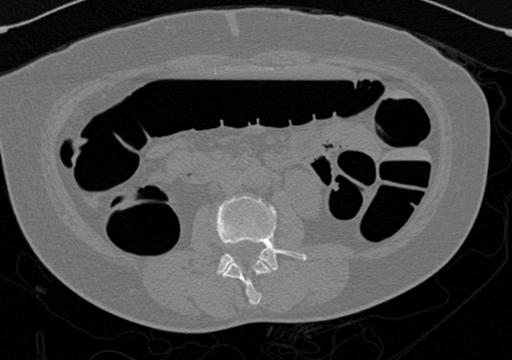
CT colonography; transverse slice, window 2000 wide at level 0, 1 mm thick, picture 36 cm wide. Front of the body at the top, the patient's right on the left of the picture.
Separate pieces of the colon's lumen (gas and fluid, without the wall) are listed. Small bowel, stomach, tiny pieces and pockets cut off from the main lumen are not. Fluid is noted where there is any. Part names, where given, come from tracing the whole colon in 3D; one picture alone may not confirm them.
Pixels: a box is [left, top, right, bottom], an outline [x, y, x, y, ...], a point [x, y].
Position: prone (face down), as the fluid layers on the front side.
The slice lies about 6 cm above the iliac crests. The open lumen of the colon shows in 7 places.
1. Transverse colon, on the patient's right: [60, 141, 72, 166]; 0.8 cm wide.
2. Transverse colon, across the midline: outline [216, 62, 278, 69, 337, 65, 371, 70, 379, 77, 383, 91, 356, 113, 341, 116, 333, 110, 325, 118, 316, 118, 312, 113, 310, 120, 300, 124, 293, 124, 289, 118, 285, 126, 264, 125, 256, 117, 255, 123, 248, 120, 246, 125, 236, 127, 224, 124, 220, 118, 215, 127, 191, 127, 160, 136, 151, 136, 142, 126, 146, 140, 138, 149, 113, 131, 118, 142, 138, 156, 135, 170, 106, 189, 81, 187, 75, 167, 80, 148, 89, 140, 81, 134, 94, 117, 154, 82, 157, 76, 173, 69]; 4.3 cm wide; 15% of it is fluid, untagged (40 HU), up to 18 mm deep, fluid at [154, 62, 379, 87].
3. Ascending colon, on the patient's right: [107, 203, 179, 254]; 3.6 cm wide.
4. Ascending colon, on the patient's right: [138, 186, 167, 200]; 0.9 cm wide.
5. Descending colon, on the patient's left: outline [381, 186, 415, 190, 423, 194, 417, 204, 409, 202, 413, 209, 396, 231, 374, 241, 363, 235, 361, 223]; 2.8 cm wide.
6. Transverse colon, on the patient's left: [375, 91, 429, 146]; 3.1 cm wide; 10% of it is fluid, about 100 HU, up to 6 mm deep, fluid at [386, 91, 412, 99].
7. Descending colon, on the patient's left: [380, 152, 429, 186]; 1.9 cm wide; fluid fills about 10%, about 130 HU, up to 8 mm deep, fluid at [410, 152, 429, 163].
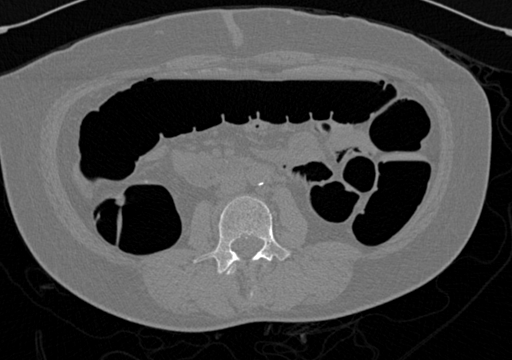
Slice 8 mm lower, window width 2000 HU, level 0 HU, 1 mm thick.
Colon lumen: 5 pieces.
1. Transverse colon, across the midline: outline [217, 64, 270, 73, 317, 64, 360, 68, 385, 76, 395, 94, 371, 111, 367, 119, 354, 123, 333, 119, 332, 110, 325, 119, 315, 119, 309, 111, 308, 119, 301, 122, 290, 121, 286, 114, 285, 121, 279, 123, 260, 118, 258, 110, 254, 118, 249, 114, 242, 123, 226, 120, 222, 112, 219, 123, 201, 130, 194, 125, 190, 131, 173, 136, 164, 136, 160, 131, 155, 144, 138, 156, 132, 171, 123, 178, 89, 178, 83, 173, 80, 130, 90, 112, 98, 112, 118, 92, 154, 74, 176, 69, 205, 70]; 4.5 cm wide; 15% of it is fluid, not tagged, about 30 HU, fluid at [152, 64, 390, 88].
2. Ascending colon near the cecum, on the patient's right: outline [109, 199, 113, 199, 113, 202, 119, 207, 115, 219, 116, 229, 114, 244, 106, 240, 98, 231, 97, 222, 101, 217, 100, 211, 99, 210, 95, 216, 94, 215, 96, 209, 103, 202]; 1.3 cm wide.
3. Ascending colon, on the patient's right: [119, 185, 180, 254]; 3.9 cm wide.
4. Descending colon, on the patient's left: outline [399, 161, 429, 165, 424, 193, 396, 232, 377, 244, 365, 244, 356, 237, 353, 223, 359, 214, 365, 213, 370, 197, 378, 190, 379, 163]; 3.3 cm wide.
5. Transverse colon, on the patient's left: [370, 99, 429, 150]; 3.2 cm wide.
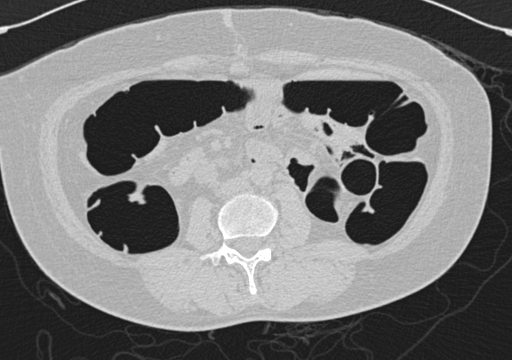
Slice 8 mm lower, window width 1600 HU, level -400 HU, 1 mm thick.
Colon lumen: 5 pieces.
1. Transverse colon, on the patient's right: outline [217, 73, 238, 79, 241, 83, 237, 86, 249, 96, 243, 106, 226, 110, 222, 105, 221, 113, 210, 121, 197, 125, 194, 119, 191, 128, 171, 135, 164, 134, 155, 124, 153, 128, 159, 136, 156, 144, 139, 157, 132, 152, 134, 161, 124, 171, 104, 174, 91, 164, 85, 122, 91, 115, 95, 117, 96, 111, 115, 94, 128, 92, 150, 76, 183, 75, 192, 78, 182, 81, 200, 82, 210, 81, 201, 78]; 4.1 cm wide; a little fluid, untagged (0 HU), up to 4 mm deep, fluid at [145, 75, 189, 80].
2. Ascending colon near the cecum, on the patient's right: [88, 181, 178, 252]; 3.3 cm wide.
3. Transverse colon, near the midline: outline [244, 82, 258, 82, 262, 84, 267, 82, 274, 82, 277, 84, 285, 82, 281, 87, 280, 96, 271, 96, 259, 93, 256, 91, 253, 85, 243, 84]; 1.0 cm wide; filled with fluid, not tagged, about 40 HU.
4. Transverse colon, on the patient's left: outline [333, 66, 380, 73, 401, 89, 393, 104, 406, 97, 396, 108, 412, 102, 420, 106, 426, 127, 412, 149, 383, 154, 368, 145, 366, 134, 375, 118, 374, 110, 367, 114, 363, 124, 354, 126, 333, 118, 330, 107, 325, 113, 311, 112, 307, 106, 301, 111, 287, 107, 284, 87, 292, 81, 290, 78]; 3.6 cm wide; fluid fills about 15%, untagged (40 HU), up to 11 mm deep, fluid at [290, 66, 390, 81].
5. Descending colon, on the patient's left: outline [382, 161, 386, 164, 421, 163, 426, 181, 417, 203, 398, 230, 378, 243, 357, 242, 347, 233, 346, 222, 360, 203, 364, 203, 361, 212, 375, 212, 370, 199, 376, 190, 383, 187, 379, 183, 379, 164]; 2.9 cm wide.